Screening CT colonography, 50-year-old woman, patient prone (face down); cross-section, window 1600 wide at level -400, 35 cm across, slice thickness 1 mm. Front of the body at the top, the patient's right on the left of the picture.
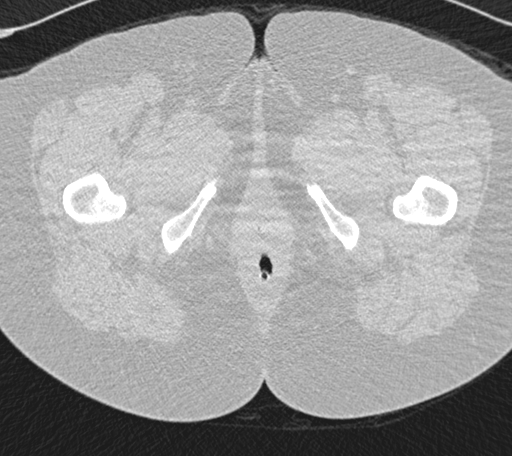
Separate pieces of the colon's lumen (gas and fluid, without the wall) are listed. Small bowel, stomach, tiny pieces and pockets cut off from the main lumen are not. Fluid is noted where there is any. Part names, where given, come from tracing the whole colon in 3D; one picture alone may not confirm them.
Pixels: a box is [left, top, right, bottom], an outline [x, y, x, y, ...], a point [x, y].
Height: about 20 cm below the iliac crests. One piece of colon lumen.
Rectum, near the midline, at [260, 257, 271, 272]: 0.7 cm wide.